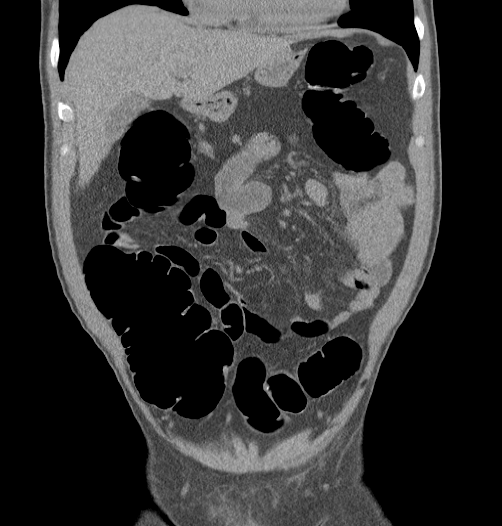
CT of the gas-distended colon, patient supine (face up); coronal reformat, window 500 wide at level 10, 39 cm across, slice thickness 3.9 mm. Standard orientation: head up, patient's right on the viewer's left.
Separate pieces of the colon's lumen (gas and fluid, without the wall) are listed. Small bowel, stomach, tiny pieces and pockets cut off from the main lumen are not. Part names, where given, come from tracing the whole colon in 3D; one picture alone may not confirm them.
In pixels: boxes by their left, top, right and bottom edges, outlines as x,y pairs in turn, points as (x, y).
Colon lumen: 8 pieces.
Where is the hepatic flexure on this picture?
On the patient's right, (l=138, t=113, r=169, b=122), 0.6 cm wide, filled with gas.
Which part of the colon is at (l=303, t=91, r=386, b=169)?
Descending colon near the splenic flexure, 3.8 cm wide, no fluid.
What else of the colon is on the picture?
Ascending colon near the cecum, on the patient's right, outline (98,247,134,255,135,262,142,253,150,255,151,264,164,258,166,276,173,268,187,277,185,291,192,299,179,315,195,305,209,316,193,341,217,332,232,351,219,369,222,392,207,412,197,417,179,412,175,407,183,393,164,406,141,395,138,371,128,359,132,353,126,351,133,346,122,341,132,324,119,334,114,317,98,307,88,287,85,263), 5.1 cm wide, gas only.
Ascending colon near the hepatic flexure, on the patient's right, (l=120, t=121, r=192, b=207), 4.1 cm wide, no fluid.
Sigmoid colon, near the midline, outline (247,360,258,362,263,368,260,388,278,413,273,420,274,425,270,429,255,426,250,421,249,415,238,404,235,395,237,375,239,367), 2.1 cm wide, filled with gas.
Sigmoid colon, on the patient's left, (l=271, t=376, r=305, b=411), 2.0 cm wide, filled with gas.
Sigmoid colon, on the patient's left, outline (339,338,350,340,358,347,360,355,357,364,347,377,342,377,325,392,313,396,301,382,299,368,317,353,325,359,326,354,323,348), 2.7 cm wide, no fluid.
Splenic flexure, on the patient's left, (l=306, t=42, r=371, b=86), 3.3 cm wide, no fluid.